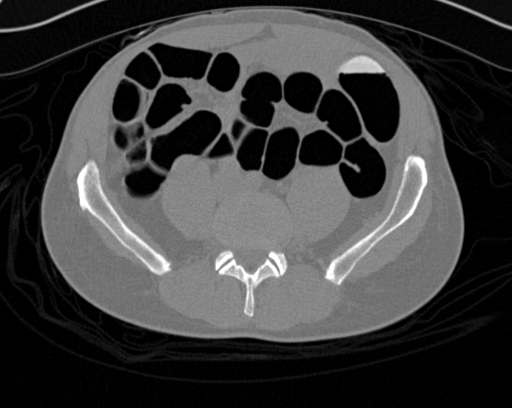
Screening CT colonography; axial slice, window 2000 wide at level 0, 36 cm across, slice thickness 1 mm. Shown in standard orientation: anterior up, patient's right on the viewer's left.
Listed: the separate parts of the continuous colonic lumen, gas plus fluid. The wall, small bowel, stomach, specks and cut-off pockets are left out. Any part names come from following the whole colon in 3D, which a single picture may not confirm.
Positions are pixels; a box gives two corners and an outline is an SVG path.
The fluid lies against the front wall of the bowel, so the patient is prone.
Height: about 2 cm below the top of the iliac crests. 4 separate pieces of colon lumen.
| Part | Side | Place | Width | Content |
| --- | --- | --- | --- | --- |
| colon | on the patient's right | x1=115 y1=129 x2=126 y2=147 | 0.7 cm | no fluid |
| colon | on the patient's right | x1=126 y1=167 x2=164 y2=195 | 1.7 cm | gas only |
| colon | near the midline | x1=233 y1=122 x2=242 y2=137 | 0.6 cm | gas only |
| colon | on the patient's left | outline M358 56L376 61L384 69V75L396 93L397 125L393 135L385 141L378 140L367 129L356 102L339 80V68Z | 3.0 cm | 20% of it is fluid, tagged (570 HU), up to 13 mm deep, fluid at x1=339 y1=56 x2=385 y2=74 |
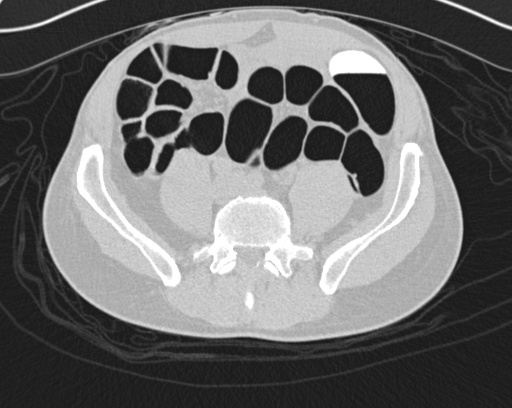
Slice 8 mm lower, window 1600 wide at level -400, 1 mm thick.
The open lumen of the colon shows in 2 places.
| Part | Side | Place | Width | Content |
| --- | --- | --- | --- | --- |
| colon | near the midline | x1=226 y1=99 x2=271 y2=162 | 2.9 cm | gas-filled, no fluid |
| colon | on the patient's left | outline M347 51L363 52L385 69L394 107L391 125L384 133L376 132L369 125L351 95L334 79L333 56Z | 3.0 cm | 30% of it is fluid, tagged bright, near 600 HU, up to 18 mm deep, fluid at x1=333 y1=51 x2=386 y2=76 |
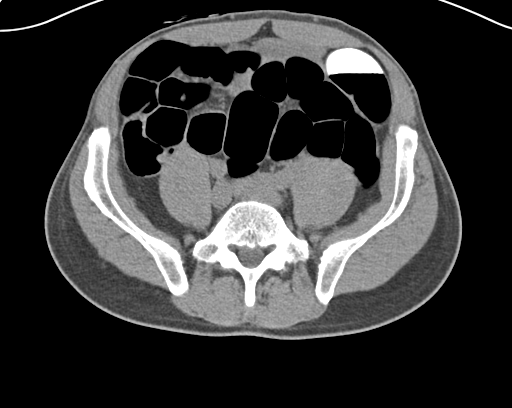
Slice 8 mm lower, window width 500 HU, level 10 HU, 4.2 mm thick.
Colon lumen: 2 pieces.
| Part | Side | Place | Width | Content |
| --- | --- | --- | --- | --- |
| colon | near the midline | x1=225 y1=92 x2=276 y2=174 | 3.1 cm | gas only |
| colon | on the patient's left | outline M346 48L369 55L382 70L388 92V107L380 119L370 118L357 102V94L347 91L332 78L329 71L330 54Z | 2.9 cm | about 45% fluid, tagged (600 HU), up to 20 mm deep, fluid at x1=329 y1=48 x2=382 y2=76 |